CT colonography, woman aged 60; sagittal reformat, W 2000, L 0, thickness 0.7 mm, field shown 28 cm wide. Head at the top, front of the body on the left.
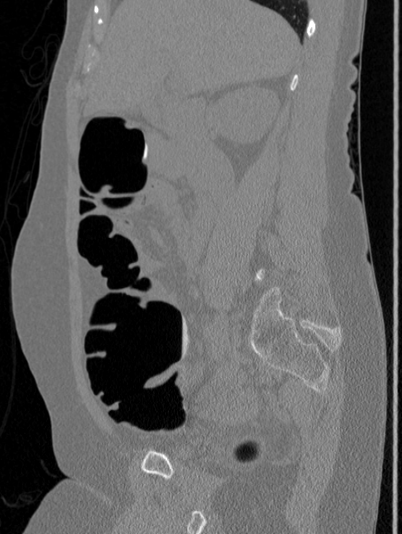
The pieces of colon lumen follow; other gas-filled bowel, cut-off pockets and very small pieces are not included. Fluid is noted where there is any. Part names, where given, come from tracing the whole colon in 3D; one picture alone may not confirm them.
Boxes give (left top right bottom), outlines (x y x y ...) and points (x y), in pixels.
Position: supine, as the fluid layers on the posterior side.
The plane lies 4 cm right of the midline. The open lumen of the colon shows in 4 places.
| Part | Place | Width | Content |
| --- | --- | --- | --- |
| sigmoid colon | outline (92 215 106 216 109 219 111 230 108 238 119 235 130 241 136 260 129 262 127 268 137 266 139 270 135 279 148 279 146 289 131 285 109 287 108 278 102 275 103 265 90 263 79 252 80 222) | 2.3 cm | gas |
| hepatic flexure | (79 117 146 193) | 4.2 cm | gas, with bright residue at its wall |
| cecum | (85 293 188 429) | 4.6 cm | under 5% fluid, contrast-tagged, about 410 HU, up to 5 mm deep, fluid at (181 317 187 355) |
| hepatic flexure running into the ascending colon | (103 197 130 206) | 0.7 cm | gas |